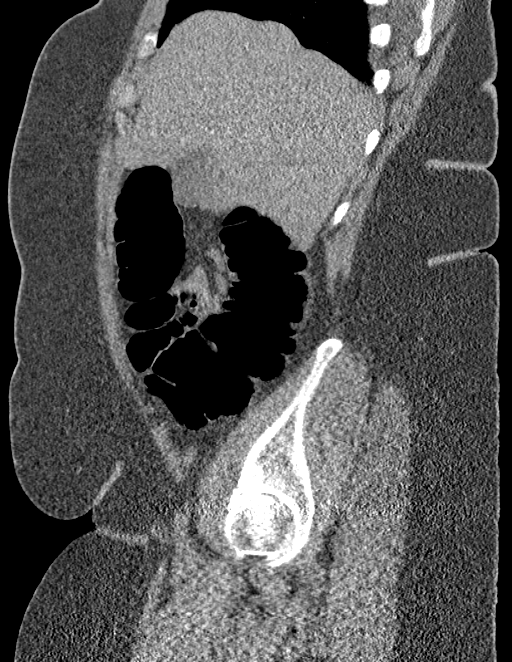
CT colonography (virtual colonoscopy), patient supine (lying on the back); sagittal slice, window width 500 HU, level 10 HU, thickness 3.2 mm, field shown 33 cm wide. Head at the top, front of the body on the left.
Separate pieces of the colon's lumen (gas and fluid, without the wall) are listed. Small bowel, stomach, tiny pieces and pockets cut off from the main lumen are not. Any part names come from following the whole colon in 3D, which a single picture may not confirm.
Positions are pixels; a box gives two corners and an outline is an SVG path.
The plane lies 10 cm right of the midline. 3 separate pieces of colon lumen.
| Part | Place | Width | Content |
| --- | --- | --- | --- |
| colon | x1=116 y1=167 x2=182 y2=299 | 3.7 cm | gas only |
| colon | outline M259 219L285 237V251L303 256L301 268L291 271L301 280L300 313L297 321L287 320L291 333L283 335L292 347L278 350L281 365L271 377L241 373L251 388L245 405L213 417L202 410V424L187 426L147 379L179 388L154 366L188 333L220 354L202 325L233 312L225 304L240 302L233 289L244 282L230 267L232 256L220 234Z | 3.9 cm | gas only |
| colon | x1=226 y1=209 x2=254 y2=223 | 0.7 cm | filled with gas |